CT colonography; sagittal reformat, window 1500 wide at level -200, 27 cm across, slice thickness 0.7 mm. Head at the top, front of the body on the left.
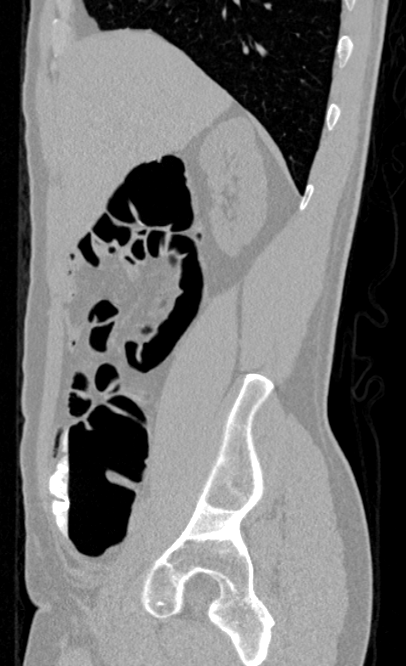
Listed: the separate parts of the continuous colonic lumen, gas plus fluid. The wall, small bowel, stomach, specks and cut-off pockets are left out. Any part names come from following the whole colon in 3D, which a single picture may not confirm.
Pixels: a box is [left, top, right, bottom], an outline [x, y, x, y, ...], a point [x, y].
Position: prone (lying on the front), as the fluid layers on the anterior side.
The plane lies 6 cm right of the midline. Colon lumen: 3 pieces.
Cecum near the ascending colon at [48, 405, 147, 556]: 4.6 cm wide, fluid fills about 15%, tagged bright, near 760 HU, up to 15 mm deep, fluid at [48, 435, 70, 540]. Transverse colon running into the right colic (hepatic) flexure at [108, 156, 192, 231]: 3.6 cm wide, filled with gas. Upper cecum or lowest ascending colon at outline [115, 396, 126, 397, 127, 399, 135, 403, 143, 414, 144, 421, 138, 420, 138, 418, 132, 415, 130, 412, 108, 401]: 0.8 cm wide, gas-filled, no fluid.